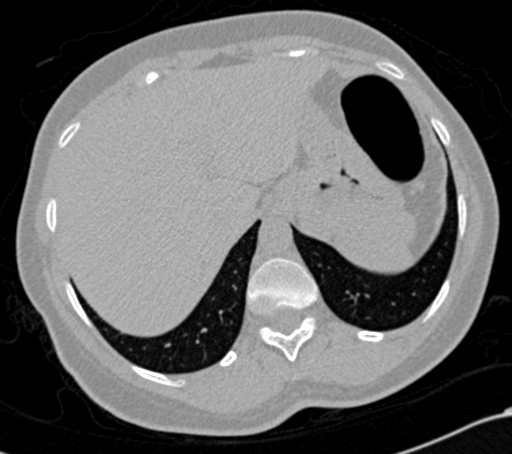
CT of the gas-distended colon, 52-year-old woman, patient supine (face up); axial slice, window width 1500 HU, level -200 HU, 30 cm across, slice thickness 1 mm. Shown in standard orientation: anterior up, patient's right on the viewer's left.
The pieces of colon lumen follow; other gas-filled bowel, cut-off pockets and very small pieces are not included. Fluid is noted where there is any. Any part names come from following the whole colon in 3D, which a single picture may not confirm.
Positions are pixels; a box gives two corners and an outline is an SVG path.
Level: about 15 cm above the top of the iliac crests. The open lumen of the colon shows in one place.
1. Colonic loop, on the patient's left: x1=342 y1=76 x2=423 y2=180; 3.6 cm wide.